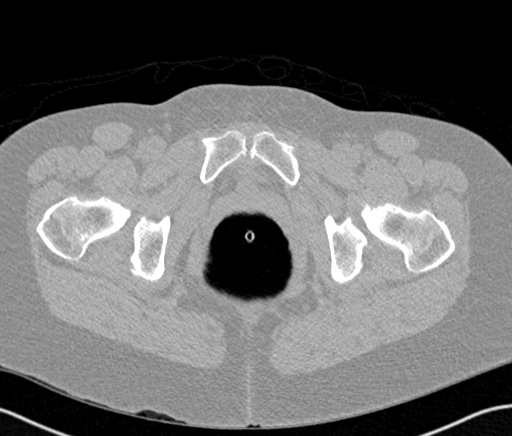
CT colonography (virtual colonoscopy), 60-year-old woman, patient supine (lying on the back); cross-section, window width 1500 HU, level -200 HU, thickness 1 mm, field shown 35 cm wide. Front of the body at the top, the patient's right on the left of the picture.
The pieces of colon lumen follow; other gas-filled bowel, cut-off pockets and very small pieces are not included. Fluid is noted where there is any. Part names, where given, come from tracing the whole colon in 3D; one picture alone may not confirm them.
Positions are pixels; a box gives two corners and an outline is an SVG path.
Level: about 15 cm below the top of the iliac crests. One piece of colon lumen.
1. Rectum, near the midline: x1=206 y1=215 x2=290 y2=298; 5.3 cm wide.